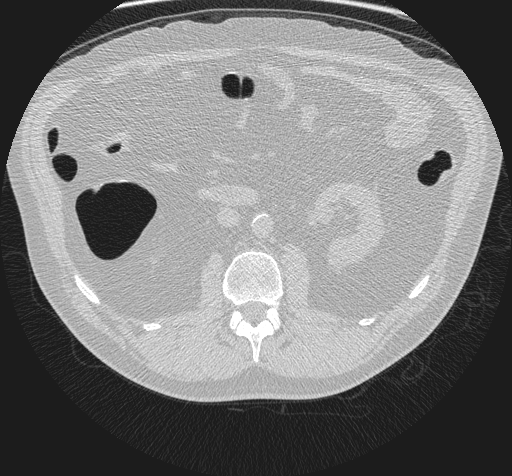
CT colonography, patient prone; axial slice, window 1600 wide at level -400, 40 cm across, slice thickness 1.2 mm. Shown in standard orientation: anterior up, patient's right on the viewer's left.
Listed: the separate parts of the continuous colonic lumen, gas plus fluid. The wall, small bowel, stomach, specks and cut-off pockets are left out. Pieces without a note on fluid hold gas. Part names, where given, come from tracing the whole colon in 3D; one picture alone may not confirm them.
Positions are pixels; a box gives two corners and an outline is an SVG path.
Level: about 9 cm above the top of the iliac crests. 3 separate pieces of colon lumen.
| Part | Side | Place | Width |
| --- | --- | --- | --- |
| ascending colon | on the patient's right | x1=76 y1=183 x2=156 y2=258 | 4.8 cm |
| transverse colon | near the midline | x1=222 y1=74 x2=252 y2=97 | 1.2 cm |
| descending colon | on the patient's left | outline M439 151L448 154L450 166L439 172L437 179L433 183L424 184L419 179L418 170L424 162L432 160L436 156L435 154Z | 1.6 cm |